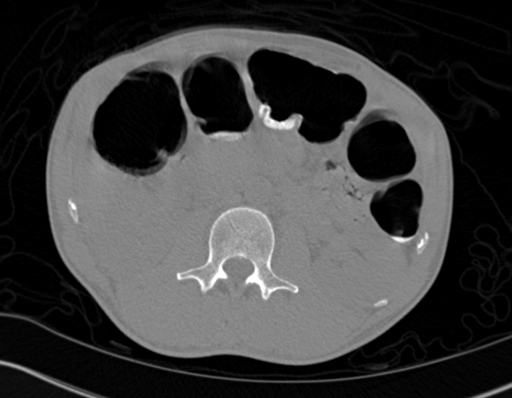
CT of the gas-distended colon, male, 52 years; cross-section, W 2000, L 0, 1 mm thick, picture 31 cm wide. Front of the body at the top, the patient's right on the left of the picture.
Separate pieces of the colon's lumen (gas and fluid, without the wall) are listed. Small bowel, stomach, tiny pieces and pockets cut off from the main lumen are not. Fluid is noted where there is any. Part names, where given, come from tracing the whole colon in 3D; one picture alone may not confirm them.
Boxes give (left top right bottom), outlines (x y x y ...) and points (x y), in pixels.
Position: supine, as the fluid layers on the posterior side.
Height: about 9 cm above the iliac crests. Colon lumen: 5 pieces.
| Part | Side | Place | Width | Content |
| --- | --- | --- | --- | --- |
| ascending colon | on the patient's right | (93 72 185 168) | 4.5 cm | gas |
| transverse colon | near the midline | (183 57 252 138) | 3.3 cm | 5% of it is fluid, contrast-tagged, about 320 HU, up to 6 mm deep, fluid at (210 130 247 138) |
| transverse colon | on the patient's left | outline (260 50 286 54 335 75 352 77 364 88 362 106 342 122 339 133 329 140 311 141 300 133 304 116 299 112 291 128 269 126 261 114 263 102 255 91 248 66 251 56) | 3.6 cm | 5% of it is fluid, tagged bright, near 720 HU, fluid at (261 103 298 128) |
| transverse colon | on the patient's left | (348 121 414 178) | 3.4 cm | gas |
| descending colon | on the patient's left | outline (406 180 413 181 419 186 421 199 420 205 414 208 417 214 416 229 409 240 402 242 400 238 403 229 396 229 390 233 382 228 371 211 371 203 374 199 381 198 389 188) | 2.3 cm | a little fluid, tagged bright, near 680 HU, up to 5 mm deep, fluid at (400 235 411 242) |